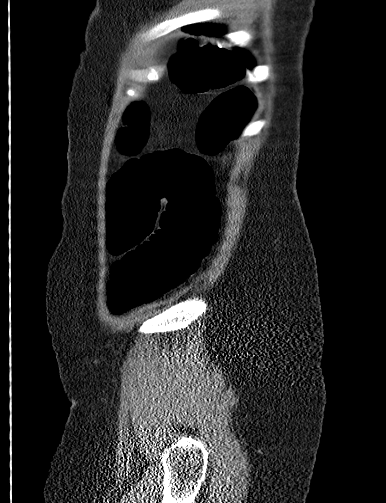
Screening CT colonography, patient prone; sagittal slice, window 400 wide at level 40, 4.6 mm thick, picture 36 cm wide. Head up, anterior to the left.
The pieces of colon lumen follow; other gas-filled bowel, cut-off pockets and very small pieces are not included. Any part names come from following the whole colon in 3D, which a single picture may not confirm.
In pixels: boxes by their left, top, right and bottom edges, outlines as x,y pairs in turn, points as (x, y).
The plane lies 15 cm left of the midline. The open lumen of the colon shows in 4 places.
1. Colonic loop: (l=107, t=150, r=218, b=309); 5.0 cm wide; gas only.
2. Colonic loop: (l=118, t=106, r=147, b=152); 2.2 cm wide; no fluid.
3. Colonic loop: (l=170, t=41, r=242, b=91); 3.7 cm wide; no fluid.
4. Colonic loop: outline (239,88,247,89,252,96,252,109,235,134,219,149,204,151,198,140,198,128,203,113,220,95); 3.5 cm wide; gas only.